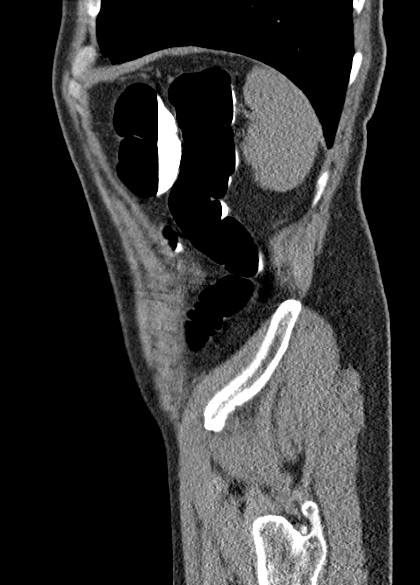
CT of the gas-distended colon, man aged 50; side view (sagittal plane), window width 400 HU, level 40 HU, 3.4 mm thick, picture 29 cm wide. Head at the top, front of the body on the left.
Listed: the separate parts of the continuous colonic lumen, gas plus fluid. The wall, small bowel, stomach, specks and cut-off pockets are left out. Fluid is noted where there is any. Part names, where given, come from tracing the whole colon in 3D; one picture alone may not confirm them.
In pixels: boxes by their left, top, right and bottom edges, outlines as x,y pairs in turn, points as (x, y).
The fluid lies against the posterior wall of the bowel, so the patient is supine (face up).
The plane lies 11 cm left of the midline. The open lumen of the colon shows in 3 places.
1. Transverse colon: (l=114, t=85, r=180, b=194); 3.4 cm wide; 30% of it is fluid, tagged bright, near 970 HU, up to 17 mm deep, fluid at (l=156, t=97, r=180, b=194).
2. Descending colon running into the left colic (splenic) flexure: outline (210,70,223,72,228,89,234,92,235,119,220,125,231,132,233,169,226,177,224,193,207,198,211,203,219,203,219,222,230,218,248,237,256,262,260,263,259,269,256,266,248,275,239,275,228,268,227,262,220,262,198,248,170,207,186,140,177,116,178,106,171,101,169,91,178,77,198,76); 3.7 cm wide; under 5% fluid, tagged bright, near 210 HU, up to 3 mm deep, fluid at (l=231, t=92, r=235, b=122).
3. Sigmoid-descending junction: outline (229,277,246,280,249,290,237,306,220,316,217,325,211,327,210,333,206,333,199,340,193,338,191,325,198,322,193,318,193,313,201,312,197,306,204,304,201,300,202,294); 2.0 cm wide.